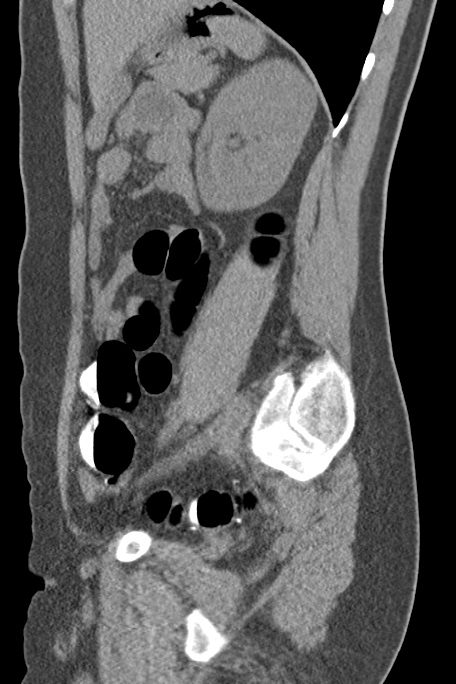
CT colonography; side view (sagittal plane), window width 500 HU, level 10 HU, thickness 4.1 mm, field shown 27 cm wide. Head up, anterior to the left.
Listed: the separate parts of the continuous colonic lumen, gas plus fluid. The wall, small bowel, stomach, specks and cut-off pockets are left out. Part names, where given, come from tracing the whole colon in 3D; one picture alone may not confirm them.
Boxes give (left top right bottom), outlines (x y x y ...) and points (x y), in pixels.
Patient prone (lying on the front): fluid settles along the anterior wall.
The plane lies 5 cm left of the midline. The open lumen of the colon shows in 5 places.
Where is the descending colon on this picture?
(257 240 274 253), 0.8 cm wide, gas-filled, no fluid.
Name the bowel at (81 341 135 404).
Transverse colon, 2.5 cm wide, fluid fills about 20%, contrast-tagged, about 800 HU, up to 12 mm deep, fluid at (81 360 101 403).
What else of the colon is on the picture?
Sigmoid colon, (80 418 133 471), 2.7 cm wide, fluid fills about 30%, tagged bright, near 770 HU, up to 12 mm deep, fluid at (80 418 99 467).
Sigmoid colon, (151 494 169 519), 1.0 cm wide, gas-filled, no fluid.
Sigmoid colon, (190 491 231 525), 1.7 cm wide, 15% of it is fluid, tagged bright, near 540 HU, up to 6 mm deep, fluid at (190 498 199 522).